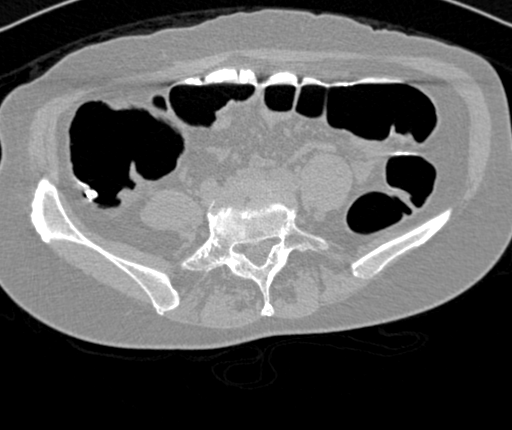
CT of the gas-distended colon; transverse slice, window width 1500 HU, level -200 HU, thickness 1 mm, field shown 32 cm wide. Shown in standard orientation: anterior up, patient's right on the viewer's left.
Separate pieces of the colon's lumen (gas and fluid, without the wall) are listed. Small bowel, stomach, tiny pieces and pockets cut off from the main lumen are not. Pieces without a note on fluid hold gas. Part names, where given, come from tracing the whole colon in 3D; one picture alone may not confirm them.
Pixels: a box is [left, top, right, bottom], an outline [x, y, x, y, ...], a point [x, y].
Patient prone: fluid settles along the front wall.
The slice lies about 2 cm below the iliac crests. Colon lumen: 6 pieces.
Ascending colon near the cecum, on the patient's right, at outline [89, 102, 101, 102, 113, 111, 143, 110, 169, 126, 182, 141, 174, 167, 155, 179, 146, 178, 132, 159, 128, 178, 133, 187, 125, 185, 115, 194, 119, 201, 116, 205, 94, 201, 98, 192, 77, 177, 71, 160, 70, 128, 78, 109]: 4.0 cm wide, gas-filled; some tagged residue lies along the wall. Transverse colon, on the patient's right, at outline [222, 69, 238, 72, 250, 70, 257, 85, 246, 98, 231, 97, 214, 110, 214, 119, 209, 125, 191, 124, 180, 117, 170, 101, 170, 92, 176, 83, 189, 78, 204, 78]: 2.8 cm wide, about 30% fluid, tagged (810 HU), up to 12 mm deep, fluid at [176, 69, 257, 87]. Transverse colon, near the midline, at [263, 72, 296, 110]: 1.8 cm wide, about 35% fluid, tagged (760 HU), up to 10 mm deep, fluid at [263, 72, 296, 87]. Transverse colon, on the patient's left, at [296, 77, 435, 141]: 3.6 cm wide, 5% of it is fluid, contrast-tagged, about 410 HU, up to 6 mm deep, fluid at [301, 77, 319, 85] and [340, 78, 401, 86]. Sigmoid-descending junction, on the patient's left, at [347, 192, 410, 232]: 2.4 cm wide. Sigmoid-descending junction, on the patient's left, at [387, 156, 435, 206]: 2.2 cm wide, gas-filled; some tagged residue lies along the wall.